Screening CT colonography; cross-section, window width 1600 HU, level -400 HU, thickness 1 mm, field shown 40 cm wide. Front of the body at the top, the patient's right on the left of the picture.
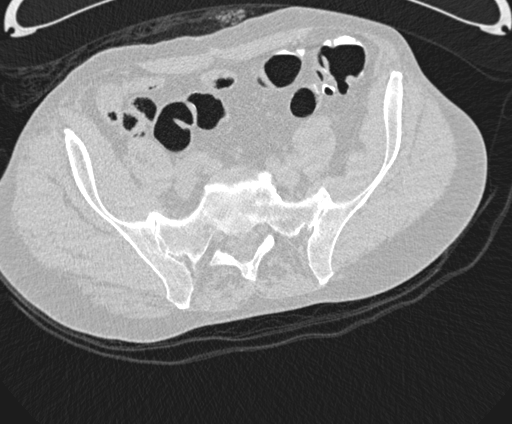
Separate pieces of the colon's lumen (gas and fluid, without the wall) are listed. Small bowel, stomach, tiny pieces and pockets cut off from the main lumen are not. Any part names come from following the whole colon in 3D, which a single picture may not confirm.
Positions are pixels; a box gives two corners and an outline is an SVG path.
The fluid lies against the front wall of the bowel, so the patient is prone (lying on the front).
Height: about 7 cm below the iliac crests. 5 separate pieces of colon lumen.
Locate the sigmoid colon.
On the patient's right, x1=154 y1=103 x2=191 y2=150, 1.8 cm wide, gas only; on the patient's right, outline M194 94L211 95L215 100L220 102L223 113L212 127L206 128L198 125V111L196 105L188 99L191 95Z, 1.9 cm wide, gas only; on the patient's left, x1=265 y1=51 x2=300 y2=86, 2.3 cm wide, about 5% fluid, tagged (220 HU), up to 5 mm deep, fluid at x1=289 y1=51 x2=299 y2=57; on the patient's left, x1=291 y1=88 x2=315 y2=116, 1.8 cm wide, no fluid; on the patient's left, outline M343 36L350 37L358 42L364 57L362 68L355 75L350 73L344 77L343 81L347 85L344 93L339 90L338 83L331 73L329 60L321 53V49L326 41H332Z, 2.7 cm wide, fluid fills about 15%, contrast-tagged, about 910 HU, up to 10 mm deep, fluid at x1=324 y1=36 x2=359 y2=48.
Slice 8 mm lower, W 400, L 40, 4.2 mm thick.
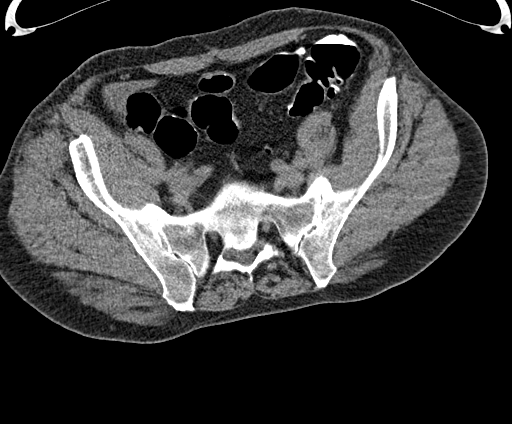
Colon lumen: 5 pieces.
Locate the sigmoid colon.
On the patient's right, x1=155 y1=117 x2=195 y2=154, 2.7 cm wide, filled with gas; on the patient's right, x1=192 y1=96 x2=235 y2=141, 2.0 cm wide, gas-filled, no fluid; near the midline, x1=251 y1=55 x2=295 y2=91, 2.2 cm wide, filled with gas; on the patient's left, outline M314 83H316L321 89V99L318 103H313L310 106V110H307L304 113L297 112L291 114L290 111L295 106L298 94L301 89L305 85H311Z, 1.5 cm wide, filled with gas; on the patient's left, outline M330 35L346 37L352 43L356 58L349 74H341L337 66L331 63L328 67L332 76L329 74L325 76L326 85L321 78L317 77L315 79L309 73L307 62L309 61L314 65L317 63V60L312 55V49L317 45L318 41Z, 2.3 cm wide, about 20% fluid, tagged bright, near 900 HU, up to 9 mm deep, fluid at x1=317 y1=35 x2=352 y2=46.
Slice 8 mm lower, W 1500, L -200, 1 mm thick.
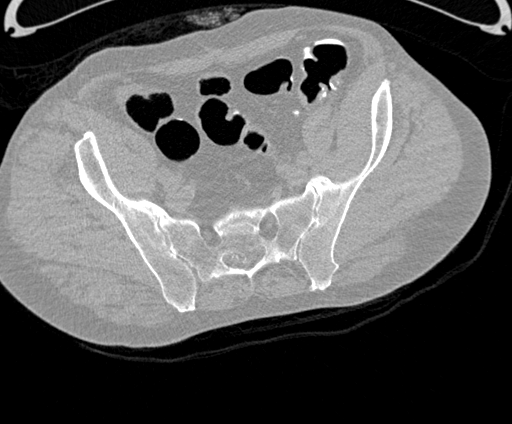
5 separate pieces of colon lumen.
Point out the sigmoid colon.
On the patient's right, x1=156 y1=120 x2=198 y2=159, 3.0 cm wide, no fluid; on the patient's right, outline M209 99H215L225 104L227 109L224 119L226 121H231L235 116H239L243 120L244 123L235 142L230 144L217 143L204 130L202 119L199 115L202 106Z, 1.9 cm wide, no fluid; near the midline, x1=244 y1=59 x2=291 y2=93, 2.1 cm wide, gas-filled, no fluid; near the midline, x1=244 y1=133 x2=263 y2=148, 1.1 cm wide, gas-filled, no fluid; on the patient's left, outline M325 39H334L342 43L345 52V64L330 75L327 81L329 88L327 84L321 81L317 83L319 89L309 102L307 95L301 88L302 83L308 76L304 65L305 48H310L312 60L317 62L319 59L313 52L315 43Z, 2.1 cm wide, 15% of it is fluid, contrast-tagged, about 890 HU, up to 6 mm deep, fluid at x1=315 y1=39 x2=342 y2=46 and x1=304 y1=47 x2=312 y2=59.